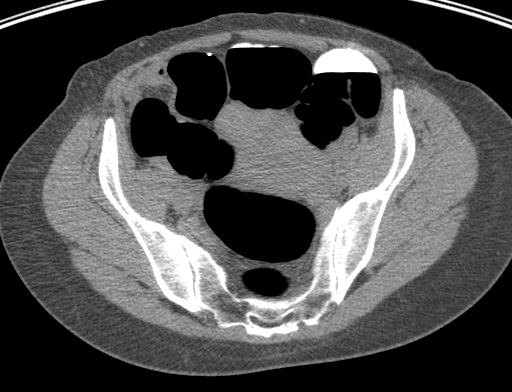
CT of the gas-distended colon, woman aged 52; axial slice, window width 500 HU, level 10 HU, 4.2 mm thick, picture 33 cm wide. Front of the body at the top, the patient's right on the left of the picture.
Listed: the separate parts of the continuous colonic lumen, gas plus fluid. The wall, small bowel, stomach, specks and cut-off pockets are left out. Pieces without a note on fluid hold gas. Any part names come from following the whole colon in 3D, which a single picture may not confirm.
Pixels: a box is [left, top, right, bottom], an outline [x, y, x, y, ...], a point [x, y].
Position: prone (lying on the front), as the fluid layers on the anterior side.
Height: about 6 cm below the top of the iliac crests. Colon lumen: 6 pieces.
1. Sigmoid colon, on the patient's right: outline [149, 100, 160, 102, 177, 126, 196, 125, 212, 133, 215, 142, 228, 150, 229, 162, 225, 171, 220, 176, 211, 177, 206, 169, 199, 176, 192, 176, 180, 172, 165, 152, 140, 152, 135, 146, 133, 119, 138, 106]; 3.1 cm wide.
2. Transverse colon, on the patient's right: [169, 54, 225, 117]; 2.5 cm wide.
3. Sigmoid colon, across the midline: [205, 188, 312, 260]; 4.0 cm wide.
4. Transverse colon, near the midline: [227, 43, 309, 106]; 3.8 cm wide; 5% of it is fluid, tagged (360 HU), up to 4 mm deep, fluid at [233, 43, 266, 49].
5. Rectosigmoid region, near the midline: [251, 274, 279, 289]; 1.0 cm wide.
6. Sigmoid colon near the descending colon, on the patient's left: outline [334, 49, 353, 50, 370, 61, 376, 71, 378, 97, 371, 114, 360, 112, 354, 96, 355, 80, 345, 76, 341, 86, 344, 95, 337, 93, 335, 97, 348, 108, 352, 120, 342, 123, 335, 137, 324, 133, 321, 136, 324, 141, 317, 142, 306, 132, 307, 122, 296, 110, 299, 106, 313, 105, 311, 101, 303, 100, 303, 95, 317, 86, 318, 60]; 2.2 cm wide; about 25% fluid, tagged bright, near 820 HU, up to 17 mm deep, fluid at [315, 49, 376, 75].